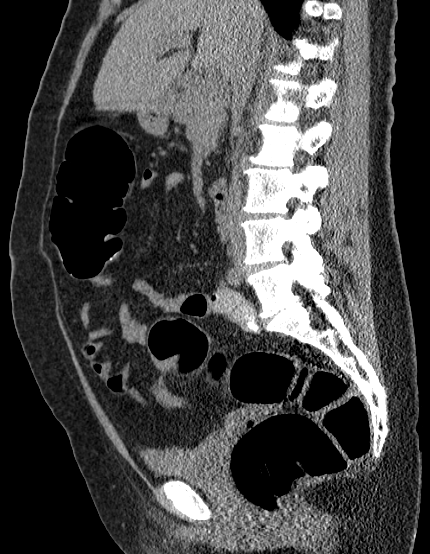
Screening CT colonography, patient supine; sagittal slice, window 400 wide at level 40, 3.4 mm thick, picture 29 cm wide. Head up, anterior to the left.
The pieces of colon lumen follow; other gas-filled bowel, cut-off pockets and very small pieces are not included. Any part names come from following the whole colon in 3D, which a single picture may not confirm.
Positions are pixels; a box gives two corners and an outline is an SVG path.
The plane lies 2 cm right of the midline. Colon lumen: 6 pieces.
1. Transverse colon near the right colic (hepatic) flexure: x1=51 y1=129 x2=133 y2=277; 3.9 cm wide; no fluid.
2. Sigmoid colon: x1=150 y1=320 x2=206 y2=366; 2.0 cm wide; no fluid.
3. Sigmoid colon: x1=232 y1=354 x2=292 y2=401; 3.2 cm wide; gas only.
4. Rectum: outline M283 415H296L311 422L345 465L311 474L294 456L293 464L301 475L290 477L287 489L280 494L274 489L268 461L256 445V468L261 483L274 499L267 508L241 488L233 465L234 454L255 428Z; 2.9 cm wide; no fluid.
5. Rectosigmoid region: outline M319 374L332 375L345 387L324 404L314 408H307L306 406L308 396L313 387V383Z; 1.6 cm wide; gas only.
6. Rectosigmoid region: outline M353 399L358 400L360 408L365 413L368 434L366 450L360 452L357 456L350 455L336 435L325 424L331 412L347 405Z; 2.4 cm wide; no fluid.